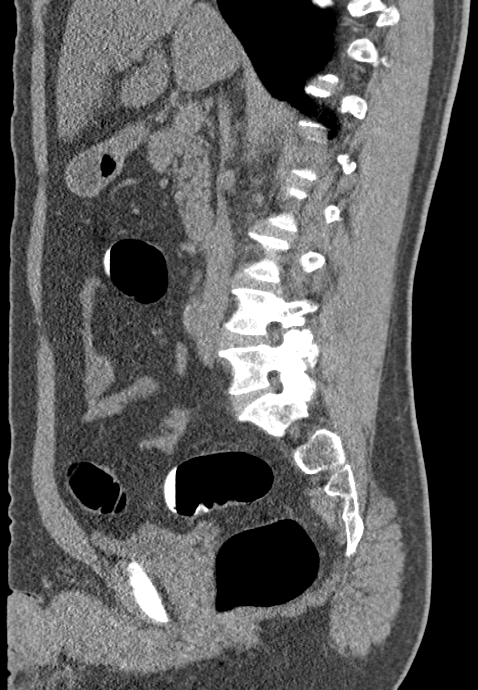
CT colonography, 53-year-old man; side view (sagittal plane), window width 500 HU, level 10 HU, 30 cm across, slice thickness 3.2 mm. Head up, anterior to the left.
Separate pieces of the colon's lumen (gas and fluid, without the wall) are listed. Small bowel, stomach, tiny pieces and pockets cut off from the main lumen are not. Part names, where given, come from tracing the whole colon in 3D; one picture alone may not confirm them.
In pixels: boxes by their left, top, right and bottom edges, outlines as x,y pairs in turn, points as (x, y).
Position: prone, as the fluid layers on the front side.
The plane lies 2 cm right of the midline. Colon lumen: 4 pieces.
1. Sigmoid colon: outline (84,464,89,464,108,476,110,479,110,491,115,485,117,486,116,494,109,511,102,511,105,498,96,507,91,507,89,504,83,502,75,492,73,485); 2.1 cm wide; no fluid.
2. Transverse colon: (l=105, t=240, r=165, b=302); 3.1 cm wide; 5% of it is fluid, contrast-tagged, about 380 HU, up to 4 mm deep, fluid at (l=105, t=250, r=111, b=274).
3. Sigmoid colon: (l=165, t=454, r=271, b=513); 2.8 cm wide; about 10% fluid, contrast-tagged, about 640 HU, up to 8 mm deep, fluid at (l=165, t=469, r=177, b=512).
4. Rectum: (l=218, t=522, r=316, b=607); 4.8 cm wide; no fluid.